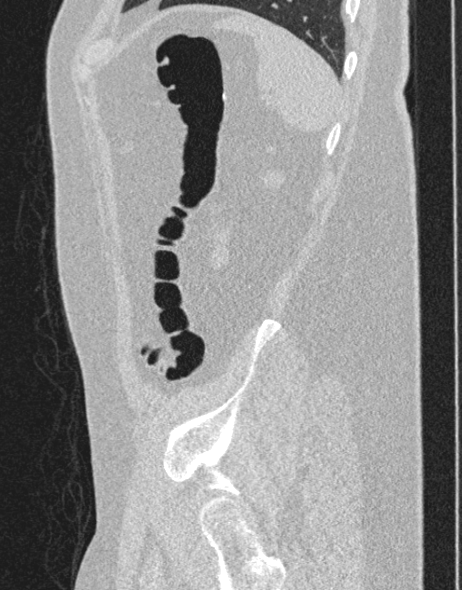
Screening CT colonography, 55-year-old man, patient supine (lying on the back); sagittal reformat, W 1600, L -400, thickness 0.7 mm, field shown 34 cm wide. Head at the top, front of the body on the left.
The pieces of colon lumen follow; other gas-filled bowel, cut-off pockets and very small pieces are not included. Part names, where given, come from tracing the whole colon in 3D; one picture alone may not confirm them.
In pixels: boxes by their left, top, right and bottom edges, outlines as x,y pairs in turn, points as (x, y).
The plane lies 11 cm left of the midline. Colon lumen: 4 pieces.
Descending colon near the sigmoid colon at outline (157,283,176,286,180,298,178,307,187,323,183,329,200,338,203,344,199,364,186,375,180,375,175,379,168,379,166,375,169,368,177,367,177,357,182,352,179,348,173,347,171,338,184,330,177,328,169,332,164,329,160,314,165,308,159,306,155,299): 1.8 cm wide, gas only. Descending colon at (l=156, t=250, r=178, b=279): 1.5 cm wide, filled with gas. Descending colon running into the left colic (splenic) flexure at outline (179,35,212,43,219,59,222,87,213,181,193,206,181,202,189,126,179,110,181,104,169,98,169,91,176,85,164,85,158,75,158,68,170,63,165,54,158,62,159,47): 3.8 cm wide, no fluid. Descending colon at outline (173,207,185,212,186,215,178,218,178,220,180,220,182,223,182,230,180,235,175,238,168,238,159,232,160,228,166,222,167,218,179,217,174,211): 1.4 cm wide, filled with gas.